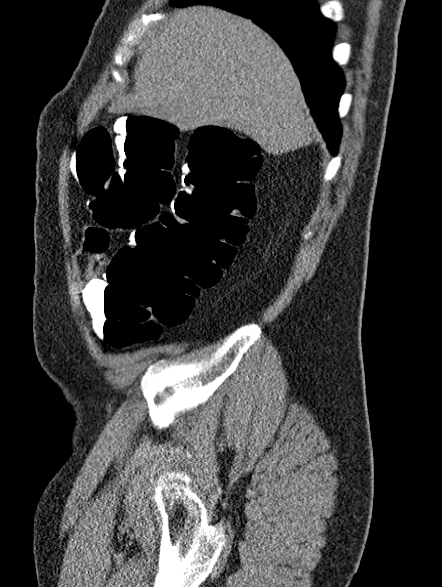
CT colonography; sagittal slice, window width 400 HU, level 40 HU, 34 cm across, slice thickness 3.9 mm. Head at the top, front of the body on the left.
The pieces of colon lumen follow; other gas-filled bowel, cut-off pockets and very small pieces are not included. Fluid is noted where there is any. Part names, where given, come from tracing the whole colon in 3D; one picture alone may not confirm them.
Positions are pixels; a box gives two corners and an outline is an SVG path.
The fluid lies against the front wall of the bowel, so the patient is prone.
The plane lies 12 cm right of the midline. The open lumen of the colon shows in 2 places.
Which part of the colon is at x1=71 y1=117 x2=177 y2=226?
Transverse colon running into the hepatic flexure, 4.0 cm wide, fluid fills about 10%, tagged (900 HU), up to 12 mm deep, fluid at x1=114 y1=117 x2=128 y2=177 and x1=71 y1=153 x2=79 y2=178.
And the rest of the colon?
Stretch from the ascending colon to the cecum, outline M211 128L249 140L259 150L247 157L260 158L252 177L233 181L252 186L254 200L249 217L236 206L228 212L245 220L241 242L218 238L235 252L225 266L210 259L220 270L213 284L181 276L198 291L182 293L193 300L183 319L166 323L151 304L134 301L148 312L136 324H153L156 335L123 344L101 338L83 290L103 279L122 249L138 246L130 242L133 232L147 234L155 223L169 230L162 215L181 226L192 224L172 212L171 203L182 192L192 197L198 190L185 182L194 172L189 144L195 133Z, 4.7 cm wide, about 5% fluid, tagged (1150 HU), up to 22 mm deep, fluid at x1=130 y1=232 x2=137 y2=243 and x1=83 y1=272 x2=110 y2=338.